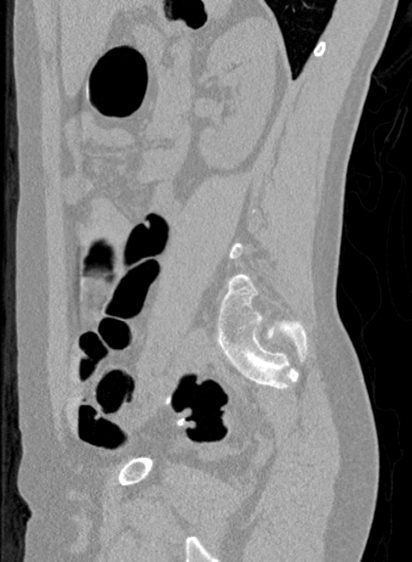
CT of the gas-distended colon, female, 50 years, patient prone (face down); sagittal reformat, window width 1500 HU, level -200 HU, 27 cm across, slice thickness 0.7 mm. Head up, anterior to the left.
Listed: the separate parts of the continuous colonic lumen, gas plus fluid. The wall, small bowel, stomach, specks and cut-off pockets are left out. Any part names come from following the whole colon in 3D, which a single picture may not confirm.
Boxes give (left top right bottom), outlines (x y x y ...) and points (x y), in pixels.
The plane lies 4 cm left of the midline. The open lumen of the colon shows in 4 places.
Transverse colon at (85 242 111 268): 1.3 cm wide, filled with gas. Transverse colon at (86 46 146 116): 3.7 cm wide, gas only. Sigmoid colon at outline (117 370 120 371 123 376 126 376 128 380 130 377 131 378 133 387 131 391 127 391 124 394 120 404 115 410 105 413 103 406 98 402 97 389 99 383 109 372): 1.8 cm wide, no fluid. Sigmoid colon at (172 376 226 441): 2.1 cm wide, filled with gas.